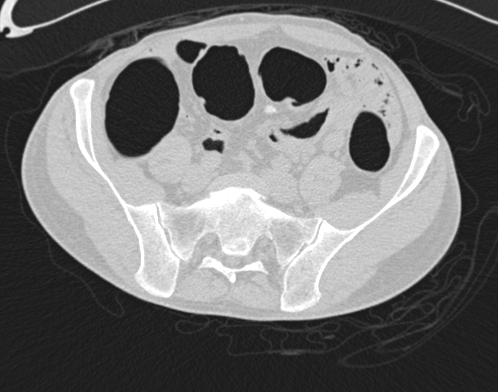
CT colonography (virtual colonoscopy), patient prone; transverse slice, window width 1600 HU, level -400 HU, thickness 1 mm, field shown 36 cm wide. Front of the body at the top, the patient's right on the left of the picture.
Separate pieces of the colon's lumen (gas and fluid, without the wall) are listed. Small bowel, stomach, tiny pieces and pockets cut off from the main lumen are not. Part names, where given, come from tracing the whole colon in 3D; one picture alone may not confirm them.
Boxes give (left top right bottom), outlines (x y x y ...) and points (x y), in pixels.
Height: about 6 cm below the iliac crests. The open lumen of the colon shows in 4 places.
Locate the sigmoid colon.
Near the midline, (193 46 253 119), 3.9 cm wide, filled with gas; on the patient's left, (259 47 325 105), 3.3 cm wide, gas only.
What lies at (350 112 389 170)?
Sigmoid-descending junction, 2.8 cm wide, filled with gas.
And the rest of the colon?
Cecum near the ascending colon, on the patient's right, (105 59 178 155), 5.1 cm wide, gas-filled, no fluid.
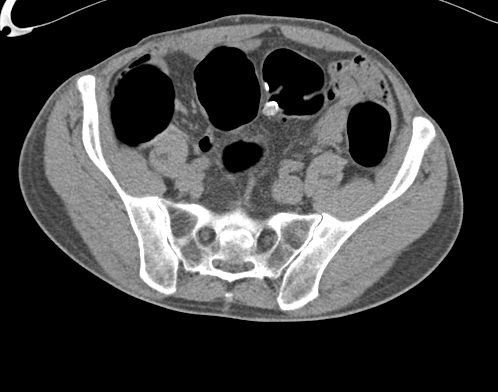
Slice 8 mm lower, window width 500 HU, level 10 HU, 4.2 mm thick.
5 separate pieces of colon lumen.
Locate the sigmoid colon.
Near the midline, (195 48 258 128), 4.3 cm wide, gas-filled, no fluid; on the patient's left, (264 50 321 113), 2.5 cm wide, gas-filled; some tagged residue lies along the wall; sigmoid colon near the descending colon, on the patient's left, (348 104 389 164), 2.9 cm wide, gas-filled, no fluid.
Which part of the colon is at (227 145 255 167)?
Upper rectum or lowest sigmoid colon, 1.4 cm wide, gas only.
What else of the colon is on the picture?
Cecum near the ascending colon, on the patient's right, (113 68 172 140), 4.1 cm wide, no fluid.
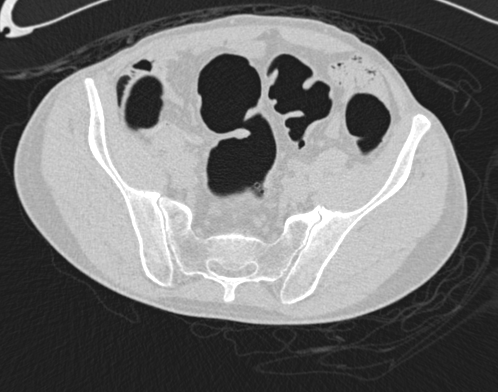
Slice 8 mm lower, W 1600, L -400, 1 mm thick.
Colon lumen: 4 pieces.
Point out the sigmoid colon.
Sigmoid colon near the rectum, near the midline, (198 54 275 193), 4.3 cm wide, filled with gas; on the patient's left, outline (284 54 292 56 310 69 311 74 301 84 304 90 318 81 329 89 327 97 331 103 328 112 305 127 300 137 303 141 300 147 300 141 290 136 291 129 286 125 286 120 303 117 305 113 300 109 281 113 275 109 277 99 269 97 270 87 279 74 277 67 268 73 269 68 277 57), 2.1 cm wide, gas only; sigmoid colon near the descending colon, on the patient's left, (346 94 389 151), 3.0 cm wide, gas only.
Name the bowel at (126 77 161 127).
Upper cecum or lowest ascending colon, 2.4 cm wide, filled with gas.